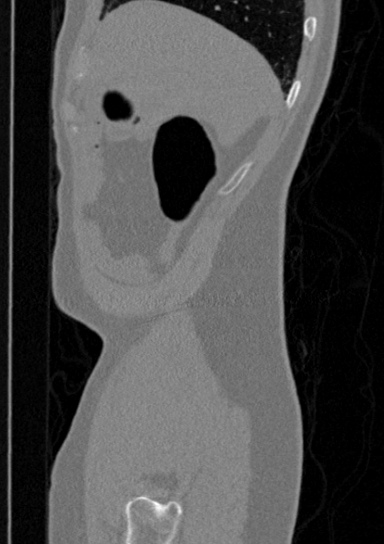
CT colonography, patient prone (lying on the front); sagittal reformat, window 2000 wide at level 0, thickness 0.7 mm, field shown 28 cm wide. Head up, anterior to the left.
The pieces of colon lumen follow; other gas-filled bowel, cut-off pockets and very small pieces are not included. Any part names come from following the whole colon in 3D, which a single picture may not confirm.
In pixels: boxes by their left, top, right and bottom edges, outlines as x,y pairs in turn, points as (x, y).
The plane lies 13 cm right of the midline. The open lumen of the colon shows in 2 places.
1. Hepatic flexure: (l=104, t=93, r=130, b=118); 1.6 cm wide; gas only.
2. Cecum near the ascending colon: (l=153, t=117, r=214, b=219); 4.4 cm wide; filled with gas.